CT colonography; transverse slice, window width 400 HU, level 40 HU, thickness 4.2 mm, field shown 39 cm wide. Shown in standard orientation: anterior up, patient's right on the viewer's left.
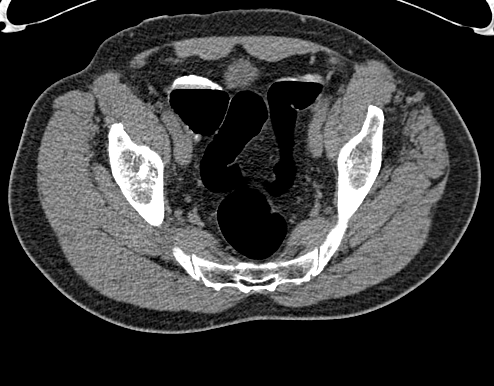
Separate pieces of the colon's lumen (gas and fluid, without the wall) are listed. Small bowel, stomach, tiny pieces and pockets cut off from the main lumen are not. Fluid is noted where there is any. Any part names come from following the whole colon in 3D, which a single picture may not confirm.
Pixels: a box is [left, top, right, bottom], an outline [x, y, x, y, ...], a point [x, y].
Position: prone (lying on the front), as the fluid layers on the anterior side.
Height: about 11 cm below the top of the iliac crests. Colon lumen: 5 pieces.
Cecum, on the patient's right, at [171, 76, 227, 133]: 3.7 cm wide, 25% of it is fluid, tagged bright, near 570 HU, up to 12 mm deep, fluid at [171, 76, 220, 90]. Sigmoid colon, near the midline, at outline [244, 92, 261, 101, 266, 115, 259, 130, 225, 164, 226, 169, 236, 167, 237, 180, 223, 188, 212, 189, 204, 183, 201, 164, 208, 147, 217, 140, 225, 124, 233, 99]: 2.7 cm wide. Rectum near the sigmoid colon, near the midline, at [218, 193, 284, 256]: 3.8 cm wide. Sigmoid colon, on the patient's left, at outline [293, 82, 317, 84, 319, 89, 310, 102, 303, 107, 298, 107, 294, 102, 287, 104, 293, 111, 293, 119, 288, 134, 283, 136, 275, 124, 269, 100, 269, 91, 276, 83]: 1.8 cm wide. Sigmoid colon, on the patient's left, at [275, 166, 289, 188]: 0.8 cm wide.